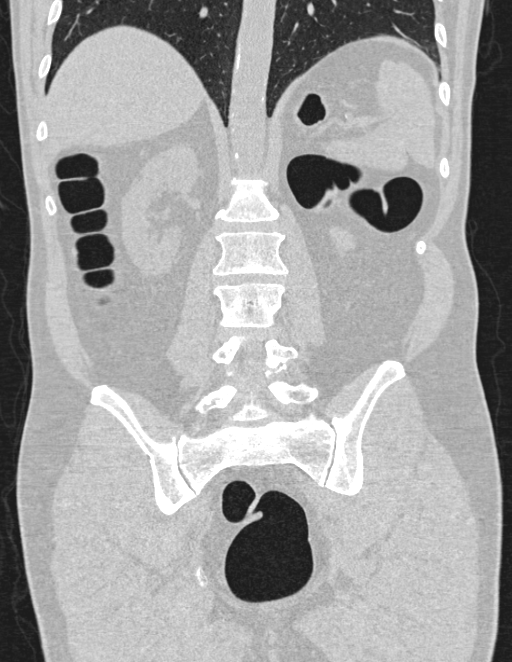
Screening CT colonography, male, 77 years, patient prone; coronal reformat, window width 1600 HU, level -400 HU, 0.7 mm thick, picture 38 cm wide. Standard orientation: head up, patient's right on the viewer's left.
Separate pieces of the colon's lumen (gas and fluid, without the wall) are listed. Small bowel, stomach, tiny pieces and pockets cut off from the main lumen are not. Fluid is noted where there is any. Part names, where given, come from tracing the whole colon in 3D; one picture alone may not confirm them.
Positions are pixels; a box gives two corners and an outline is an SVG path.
Colon lumen: 8 pieces.
| Part | Side | Place | Width |
| --- | --- | --- | --- |
| colon | on the patient's right | x1=56 y1=154 x2=103 y2=212 | 2.2 cm |
| colon | on the patient's right | x1=72 y1=210 x2=105 y2=232 | 1.4 cm |
| colon | on the patient's right | x1=77 y1=234 x2=112 y2=269 | 2.3 cm |
| colon | on the patient's right | x1=85 y1=270 x2=112 y2=287 | 1.2 cm |
| colon | near the midline | x1=223 y1=481 x2=254 y2=521 | 2.1 cm |
| colon | near the midline | x1=225 y1=492 x2=312 y2=601 | 5.9 cm |
| colon | on the patient's left | outline M303 155H319L326 160L352 166L358 171V177L354 181L349 178L348 186L343 189L333 181L331 188H326L314 205L305 207L298 202L287 177L290 162L295 157Z | 3.1 cm |
| colon | on the patient's left | outline M401 177L415 181L421 191V202L415 216L402 228L393 231L378 229L351 205L350 199L355 192L371 190L378 194L385 216L389 205L384 187L391 180Z | 2.6 cm |